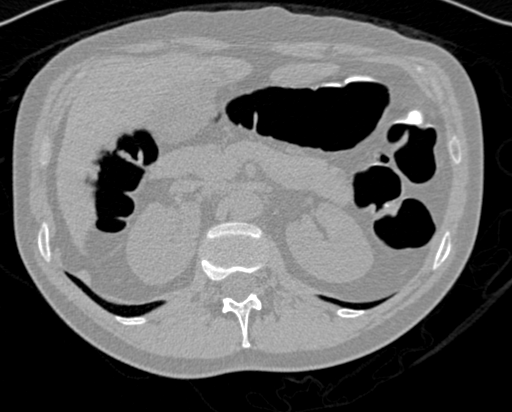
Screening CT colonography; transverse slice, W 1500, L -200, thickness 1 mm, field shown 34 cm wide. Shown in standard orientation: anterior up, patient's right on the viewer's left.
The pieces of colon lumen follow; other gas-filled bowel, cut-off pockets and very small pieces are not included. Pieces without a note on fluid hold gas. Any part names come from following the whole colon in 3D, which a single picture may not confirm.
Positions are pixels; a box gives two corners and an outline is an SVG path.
The fluid lies against the front wall of the bowel, so the patient is prone (lying on the front).
The slice lies about 11 cm above the iliac crests. 6 separate pieces of colon lumen.
1. Right colic (hepatic) flexure running into the ascending colon, on the patient's right: outline M115 150L117 156L143 172L132 190L122 192L132 201L133 208L125 216L114 217L125 224L117 231H105L96 225L99 218L96 207L97 182L101 171L99 161L107 156V153L112 155Z; 2.2 cm wide.
2. Right colic (hepatic) flexure, on the patient's right: outline M137 131H144L148 133L157 149L156 158L147 164H144V152L140 147L136 152V159L123 148H117L119 139H121L123 136L132 137Z; 1.1 cm wide.
3. Transverse colon, on the patient's left: x1=226 y1=78 x2=388 y2=150; 4.3 cm wide; a little fluid, tagged (600 HU), fluid at x1=340 y1=78 x2=371 y2=87.
4. Splenic flexure, on the patient's left: x1=354 y1=166 x2=400 y2=209; 2.4 cm wide.
5. Descending colon near the splenic flexure, on the patient's left: x1=374 y1=199 x2=434 y2=248; 2.6 cm wide.
6. Splenic flexure, on the patient's left: outline M411 110H417L423 114V122L426 126H417V128L422 130L431 128L435 133L432 146L434 171L428 179L421 182L412 181L399 168L394 155L408 142L409 130L406 128L394 141L388 139V132L396 124V120L403 119Z; 2.3 cm wide; 15% of it is fluid, contrast-tagged, about 750 HU, up to 11 mm deep, fluid at x1=396 y1=110 x2=426 y2=126.